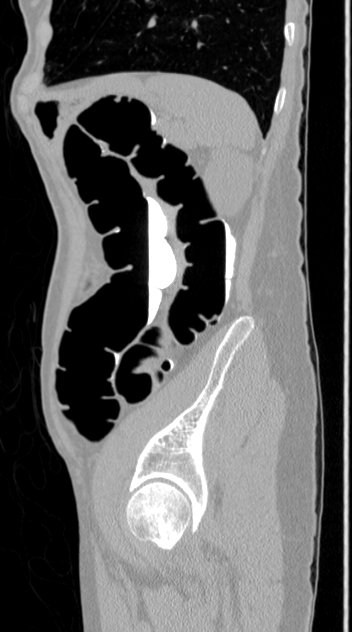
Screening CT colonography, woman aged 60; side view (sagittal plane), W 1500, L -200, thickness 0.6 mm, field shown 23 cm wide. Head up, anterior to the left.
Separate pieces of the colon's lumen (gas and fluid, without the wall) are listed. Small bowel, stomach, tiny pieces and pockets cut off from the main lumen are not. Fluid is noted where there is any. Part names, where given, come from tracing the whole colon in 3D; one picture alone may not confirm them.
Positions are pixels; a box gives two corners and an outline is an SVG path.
Position: supine (lying on the back), as the fluid layers on the posterior side.
The plane lies 8 cm left of the midline. The open lumen of the colon shows in 4 places.
1. Transverse colon near the left colic (splenic) flexure: outline M72 125L97 144L100 157L123 160L142 197L157 202L166 221L163 237L175 259V275L160 289L152 320L121 350L103 347L114 360L106 378L113 394L100 398L116 400L119 409L115 419L106 418L112 426L99 440L83 435L63 413L70 406L61 403L56 389L57 369H67L59 363V349L64 332L72 331L68 322L75 307L114 274L134 267L113 268L105 258L103 239L121 227L99 232L91 220L89 206L99 200L81 198L64 157Z; 3.8 cm wide; about 15% fluid, tagged (1630 HU), up to 21 mm deep, fluid at x1=144 y1=198 x2=175 y2=322.
2. Descending colon running into the left colic (splenic) flexure: outline M111 95L115 102H142L160 147L170 144L183 152L191 178L201 181L214 216L199 224L226 223L234 239L228 299L219 314H197L204 327L189 326L188 343L180 342L169 324L175 297L189 288L183 283L186 269L193 266L185 253L191 243L177 232L184 205L158 194L163 173L148 177L134 166L139 143L122 155L77 119Z; 3.0 cm wide; about 5% fluid, contrast-tagged, about 1340 HU, up to 8 mm deep, fluid at x1=223 y1=223 x2=235 y2=300.
3. Sigmoid-descending junction: outline M136 344L150 348L153 353L140 358L130 372L132 374L149 375L150 390L144 398L131 403L124 395L118 392L116 374L124 354Z; 1.8 cm wide.
4. Sigmoid colon near the descending colon: x1=141 y1=327 x2=157 y2=345; 0.8 cm wide.